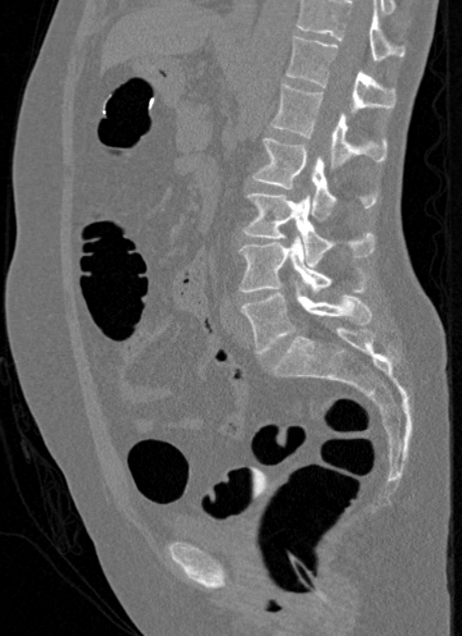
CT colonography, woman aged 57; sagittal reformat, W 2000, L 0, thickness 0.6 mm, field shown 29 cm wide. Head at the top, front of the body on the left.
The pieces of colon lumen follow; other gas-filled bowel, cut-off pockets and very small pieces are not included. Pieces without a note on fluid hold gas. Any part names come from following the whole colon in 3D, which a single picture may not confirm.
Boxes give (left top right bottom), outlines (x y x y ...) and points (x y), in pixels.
Position: supine, as the fluid layers on the posterior side.
The plane lies 1 cm left of the midline. 8 separate pieces of colon lumen.
1. Transverse colon: (81 221 147 339); 3.5 cm wide.
2. Transverse colon: (98 78 152 146); 2.6 cm wide; gas-filled; some tagged residue lies along the wall.
3. Sigmoid colon: (128 440 187 502); 3.4 cm wide.
4. Sigmoid colon: outline (251 467 257 468 266 481 258 498 250 497 242 510 224 517 216 517 205 510 204 498 208 497 211 503 216 501 214 488 216 485 221 482 227 484 231 471); 2.0 cm wide; about 20% fluid, contrast-tagged, about 680 HU, up to 12 mm deep, fluid at (248 467 266 498).
5. Sigmoid colon: outline (266 426 276 427 277 432 274 435 274 440 282 448 287 444 288 430 290 427 300 427 303 431 304 438 292 452 280 461 275 464 264 464 254 453 252 443 256 434); 1.5 cm wide.
6. Rectum: outline (311 465 351 477 358 485 355 496 311 548 314 570 289 549 285 550 296 580 307 590 295 591 283 588 271 575 261 548 260 531 265 512 280 488 288 483 292 473); 3.8 cm wide.
7. Upper rectum or lowest sigmoid colon: (322 439 373 474); 2.0 cm wide.
8. Upper rectum or lowest sigmoid colon: (326 399 367 430); 1.9 cm wide.